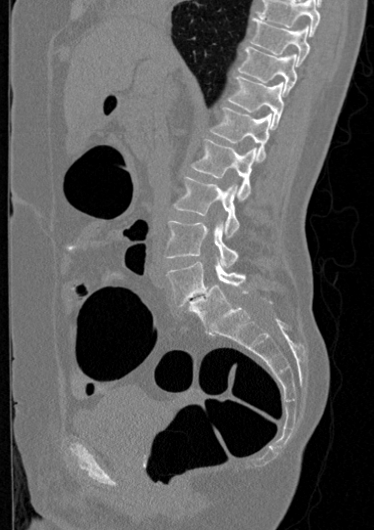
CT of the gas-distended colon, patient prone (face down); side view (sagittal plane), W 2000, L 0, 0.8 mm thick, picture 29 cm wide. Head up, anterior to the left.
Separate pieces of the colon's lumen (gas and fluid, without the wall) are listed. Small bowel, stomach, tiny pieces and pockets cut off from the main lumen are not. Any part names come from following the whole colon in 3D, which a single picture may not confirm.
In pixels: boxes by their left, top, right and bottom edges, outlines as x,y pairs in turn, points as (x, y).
The plane lies in the midline. The open lumen of the colon shows in 5 places.
1. Transverse colon: (l=64, t=145, r=132, b=218); 4.6 cm wide; no fluid.
2. Cecum: (l=76, t=286, r=156, b=380); 5.9 cm wide; no fluid.
3. Rectum near the sigmoid colon: outline (209,399,229,400,247,407,275,425,274,435,258,450,237,456,212,423,212,431,226,456,224,461,173,473,167,483,153,480,147,467,156,436,186,406,197,405,205,412,205,401); 4.1 cm wide; gas-filled; some tagged residue lies along the wall.
4. Sigmoid colon: (l=155, t=351, r=191, b=391); 2.8 cm wide; gas-filled, no fluid.
5. Sigmoid colon near the rectum: outline (224,348,248,357,268,374,279,393,279,417,233,394,238,366,236,361,228,370,226,388,222,392,211,394,203,390,199,381,202,361,210,352); 2.8 cm wide; gas-filled, no fluid.